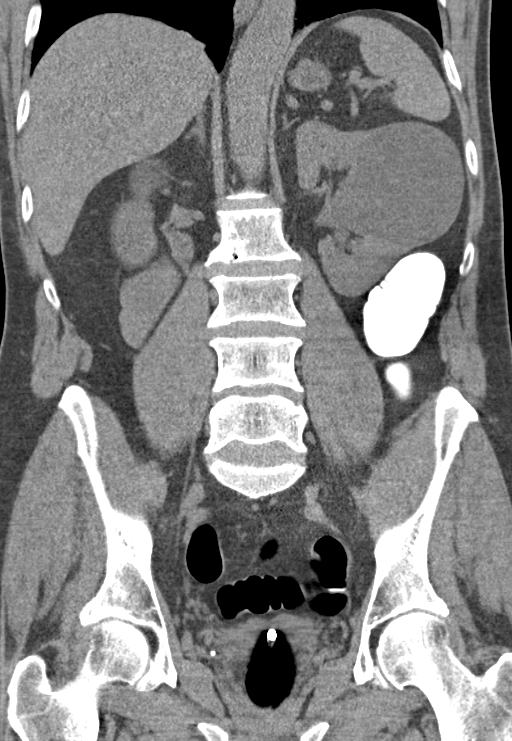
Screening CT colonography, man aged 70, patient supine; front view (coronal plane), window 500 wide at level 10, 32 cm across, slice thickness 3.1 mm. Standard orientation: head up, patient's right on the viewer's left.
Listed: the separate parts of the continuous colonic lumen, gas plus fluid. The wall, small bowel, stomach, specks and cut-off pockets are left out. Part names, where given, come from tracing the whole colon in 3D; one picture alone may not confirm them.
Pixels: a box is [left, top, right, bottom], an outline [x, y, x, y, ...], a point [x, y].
Colon lumen: 7 pieces.
| Part | Side | Place | Width | Content |
| --- | --- | --- | --- | --- |
| loop of colon | on the patient's right | [188, 528, 220, 581] | 2.0 cm | filled with gas |
| loop of colon | near the midline | [219, 578, 299, 615] | 1.9 cm | gas only |
| rectum | near the midline | outline [265, 632, 264, 640, 267, 655, 272, 654, 276, 650, 274, 649, 277, 641, 277, 632, 279, 633, 280, 637, 277, 641, 280, 644, 278, 648, 281, 649, 283, 654, 281, 659, 284, 662, 281, 667, 276, 667, 278, 670, 282, 670, 279, 676, 281, 681, 276, 695, 269, 700, 260, 700, 252, 694, 248, 681, 250, 672, 256, 666, 256, 656, 260, 651, 259, 647] | 2.0 cm | gas, with bright residue at its wall |
| loop of colon | on the patient's left | outline [325, 537, 331, 538, 337, 542, 343, 551, 345, 561, 343, 577, 337, 583, 332, 583, 325, 578, 331, 565, 316, 549, 317, 543] | 1.3 cm | gas-filled, no fluid |
| loop of colon | on the patient's left | [317, 596, 343, 612] | 0.9 cm | filled with gas |
| loop of colon | on the patient's left | [365, 253, 443, 355] | 3.2 cm | fluid-filled, almost no gas, tagged (790 HU) |
| loop of colon | on the patient's left | [388, 365, 407, 389] | 1.1 cm | fluid-filled, almost no gas, tagged bright, near 610 HU |